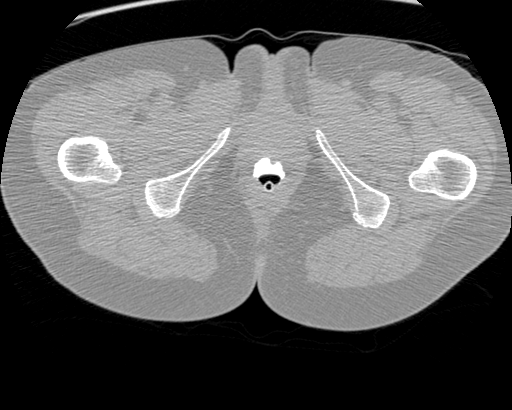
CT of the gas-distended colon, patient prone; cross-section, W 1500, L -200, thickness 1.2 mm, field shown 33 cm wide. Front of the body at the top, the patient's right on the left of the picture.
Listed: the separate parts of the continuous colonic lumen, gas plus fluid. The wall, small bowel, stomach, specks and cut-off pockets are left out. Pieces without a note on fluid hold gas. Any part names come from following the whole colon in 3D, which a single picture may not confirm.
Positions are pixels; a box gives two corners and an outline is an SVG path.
Level: about 18 cm below the top of the iliac crests. One piece of colon lumen.
1. Rectum, near the midline: x1=256 y1=158 x2=281 y2=183; 1.2 cm wide; fluid fills about 80%, tagged (970 HU), up to 13 mm deep, fluid at x1=256 y1=158 x2=281 y2=178.